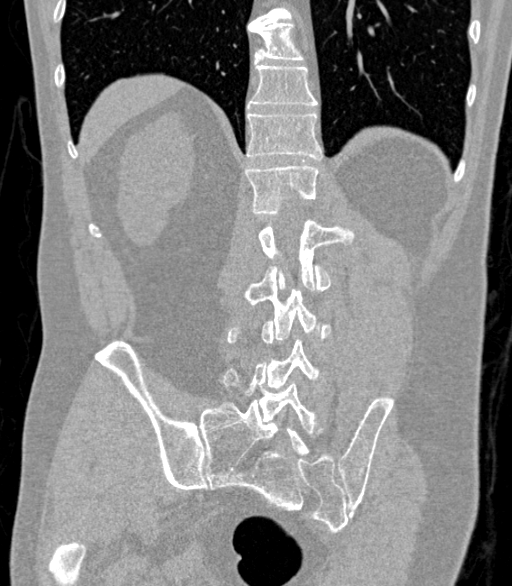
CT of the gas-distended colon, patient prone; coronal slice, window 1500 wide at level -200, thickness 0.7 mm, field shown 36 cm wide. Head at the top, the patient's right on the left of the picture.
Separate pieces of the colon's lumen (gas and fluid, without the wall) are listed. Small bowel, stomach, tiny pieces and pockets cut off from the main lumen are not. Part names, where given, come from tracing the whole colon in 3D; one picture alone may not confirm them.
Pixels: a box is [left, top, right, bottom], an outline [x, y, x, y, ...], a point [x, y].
The open lumen of the colon shows in one place.
1. Rectum, near the midline: [233, 516, 301, 585]; 3.9 cm wide; filled with gas.